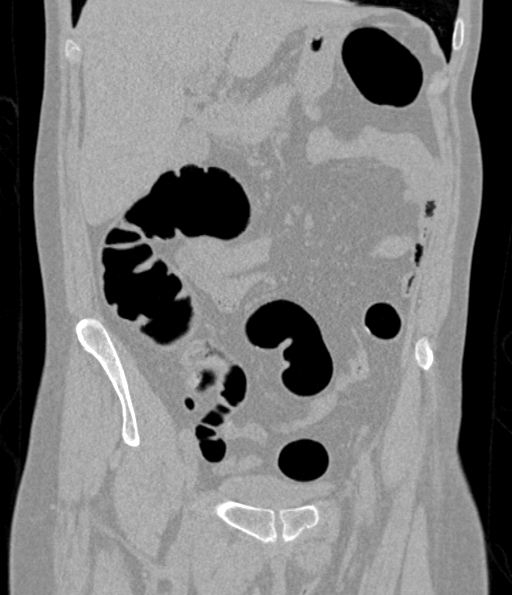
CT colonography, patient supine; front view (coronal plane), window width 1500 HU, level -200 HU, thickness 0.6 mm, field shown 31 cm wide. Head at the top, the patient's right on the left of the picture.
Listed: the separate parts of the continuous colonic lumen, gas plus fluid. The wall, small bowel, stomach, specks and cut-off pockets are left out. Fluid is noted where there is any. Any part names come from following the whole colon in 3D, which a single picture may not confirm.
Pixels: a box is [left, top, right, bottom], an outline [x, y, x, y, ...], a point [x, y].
7 separate pieces of colon lumen.
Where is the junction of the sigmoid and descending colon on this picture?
On the patient's left, [365, 303, 399, 338], 1.8 cm wide.
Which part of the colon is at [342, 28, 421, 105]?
Left colic (splenic) flexure, 3.8 cm wide.
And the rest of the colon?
Stretch from the ascending colon to the cecum, on the patient's right, outline [142, 244, 150, 248, 151, 254, 131, 271, 145, 272, 161, 261, 166, 267, 165, 274, 177, 277, 180, 282, 173, 300, 188, 298, 190, 314, 186, 329, 167, 342, 158, 342, 142, 330, 151, 321, 150, 317, 143, 313, 134, 319, 122, 317, 118, 303, 110, 304, 105, 295, 105, 248, 130, 250], 2.7 cm wide.
Right colic (hepatic) flexure, on the patient's right, [106, 229, 139, 243], 0.8 cm wide.
Transverse colon running into the right colic (hepatic) flexure, on the patient's right, [125, 165, 248, 238], 3.8 cm wide.
Sigmoid colon, on the patient's left, outline [280, 299, 301, 307, 314, 320, 328, 352, 331, 375, 318, 392, 298, 394, 284, 383, 283, 373, 291, 364, 285, 359, 284, 351, 293, 342, 291, 337, 274, 347, 259, 346, 248, 337, 249, 318, 261, 306], 2.5 cm wide.
Sigmoid colon, on the patient's left, [279, 440, 327, 480], 2.5 cm wide.